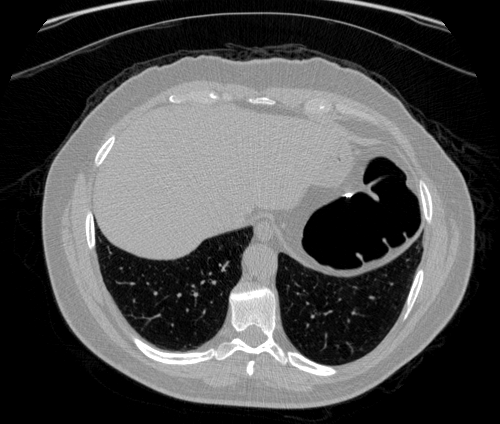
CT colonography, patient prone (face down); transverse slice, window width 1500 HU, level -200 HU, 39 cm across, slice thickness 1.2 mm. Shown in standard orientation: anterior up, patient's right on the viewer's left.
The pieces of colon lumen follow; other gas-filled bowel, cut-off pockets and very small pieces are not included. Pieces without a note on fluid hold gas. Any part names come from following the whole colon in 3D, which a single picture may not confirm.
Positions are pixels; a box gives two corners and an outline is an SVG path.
Level: about 22 cm above the iliac crests. Colon lumen: one piece.
Left colic (splenic) flexure, on the patient's left, at outline M376 158L389 160L404 174V184L417 200V229L411 236L404 230V241L396 246H391L383 236L381 241L387 251L377 258L365 261L356 251L359 266L336 268L320 263L302 244L307 222L317 210L341 197L350 199L361 192L378 202L380 198L371 188L386 176L364 183L366 169Z: 4.5 cm wide, gas, with bright residue at its wall.
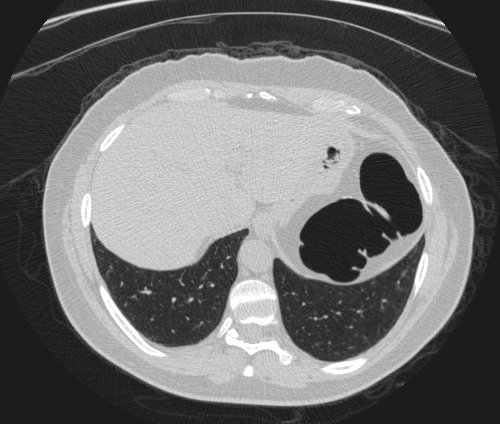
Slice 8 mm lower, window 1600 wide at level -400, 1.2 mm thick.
The open lumen of the colon shows in one place.
Descending colon running into the left colic (splenic) flexure, on the patient's left, at outline M376 153L386 154L399 164L418 195L421 220L411 232L401 234L396 230L394 238L383 231L381 236L389 243L377 254L370 256L365 248H358L365 263L360 268L350 267L358 271L356 277L335 280L303 262L300 247L304 243L300 234L314 214L345 199L358 201L372 216L369 207L385 220H391L384 207L364 196L360 184L362 163Z: 4.4 cm wide.
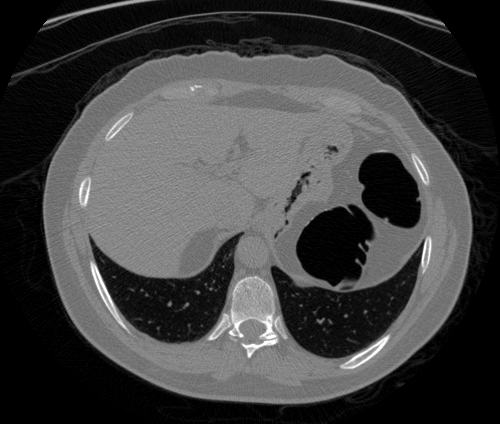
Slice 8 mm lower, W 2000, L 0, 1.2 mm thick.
The open lumen of the colon shows in 2 places.
Descending colon running into the left colic (splenic) flexure, on the patient's left, at x1=297 y1=205 x2=372 y2=285: 4.6 cm wide. Left colic (splenic) flexure running into the transverse colon, on the patient's left, at x1=359 y1=153 x2=420 y2=227: 4.0 cm wide.